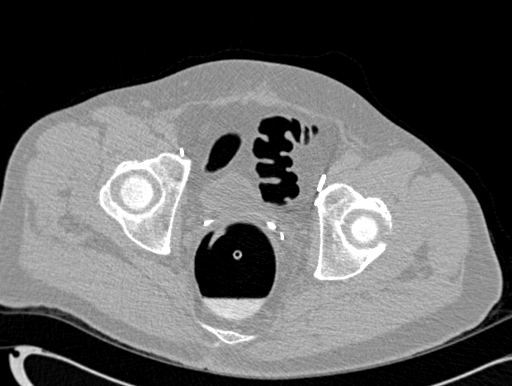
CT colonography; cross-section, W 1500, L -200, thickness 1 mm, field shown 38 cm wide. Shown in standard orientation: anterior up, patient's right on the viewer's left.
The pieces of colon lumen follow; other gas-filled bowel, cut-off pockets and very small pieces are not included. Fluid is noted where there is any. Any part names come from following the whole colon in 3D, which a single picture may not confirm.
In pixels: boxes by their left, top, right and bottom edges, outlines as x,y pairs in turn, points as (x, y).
Patient supine: fluid settles along the posterior wall.
Level: about 13 cm below the iliac crests. Colon lumen: 2 pieces.
Rectum, near the midline, at (l=195, t=224, r=274, b=320): 5.4 cm wide, about 20% fluid, contrast-tagged, about 290 HU, up to 19 mm deep, fluid at (l=201, t=295, r=266, b=320). Sigmoid colon, near the midline, at outline (274,117,281,117,289,122,294,119,300,129,298,141,289,129,283,133,283,137,292,147,288,151,280,150,278,154,291,160,291,165,286,166,284,170,296,176,298,192,294,197,285,196,282,199,284,203,280,204,265,200,259,186,277,185,282,179,278,176,260,176,256,169,258,163,273,164,274,159,258,157,253,151,257,138,264,142,269,141,269,136,259,131,261,122): 1.5 cm wide.